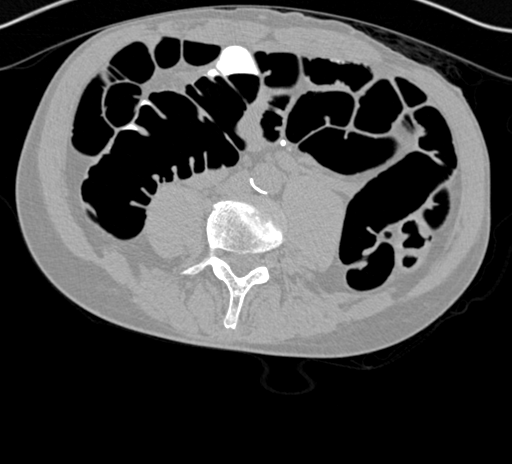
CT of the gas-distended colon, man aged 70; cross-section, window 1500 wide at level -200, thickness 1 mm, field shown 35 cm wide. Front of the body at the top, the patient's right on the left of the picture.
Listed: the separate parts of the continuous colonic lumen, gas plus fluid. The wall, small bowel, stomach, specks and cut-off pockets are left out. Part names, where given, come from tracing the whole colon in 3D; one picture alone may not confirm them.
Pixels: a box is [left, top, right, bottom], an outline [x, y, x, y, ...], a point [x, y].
Patient prone (face down): fluid settles along the front wall.
The slice lies at the iliac crests. The open lumen of the colon shows in 2 places.
Stretch from the ascending colon to the cecum, on the patient's right, at outline [231, 45, 248, 51, 258, 78, 255, 97, 250, 102, 241, 97, 245, 109, 233, 128, 243, 148, 222, 132, 237, 152, 236, 162, 208, 167, 204, 150, 201, 171, 188, 157, 188, 177, 179, 177, 176, 164, 169, 181, 151, 174, 155, 191, 139, 188, 148, 203, 128, 202, 144, 209, 141, 229, 117, 237, 91, 217, 97, 212, 83, 199, 90, 168, 111, 152, 119, 132, 150, 135, 135, 121, 142, 106, 167, 119, 149, 99, 152, 93, 184, 96, 200, 122, 205, 117, 213, 123, 186, 87, 202, 96, 195, 83]: 3.4 cm wide, about 10% fluid, contrast-tagged, about 820 HU, up to 25 mm deep, fluid at [204, 45, 257, 80]. Descending colon near the sigmoid colon, on the patient's left, at outline [412, 221, 414, 222, 418, 234, 423, 239, 422, 245, 418, 247, 404, 246, 403, 244, 410, 236, 410, 234, 408, 232, 403, 231, 402, 228, 405, 223]: 0.9 cm wide, filled with gas.